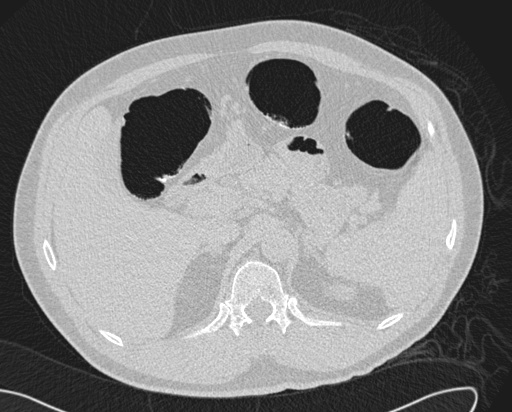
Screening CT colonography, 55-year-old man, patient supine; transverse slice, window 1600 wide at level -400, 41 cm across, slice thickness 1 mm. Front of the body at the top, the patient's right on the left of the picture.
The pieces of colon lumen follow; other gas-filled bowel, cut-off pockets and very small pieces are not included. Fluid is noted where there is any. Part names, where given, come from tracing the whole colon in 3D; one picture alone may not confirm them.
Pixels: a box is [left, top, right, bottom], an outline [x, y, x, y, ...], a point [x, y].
Level: about 14 cm above the iliac crests. 3 separate pieces of colon lumen.
1. Loop of colon, on the patient's right: [121, 89, 210, 198]; 5.8 cm wide.
2. Loop of colon, near the midline: [246, 59, 319, 127]; 4.5 cm wide.
3. Loop of colon, on the patient's left: [346, 101, 420, 168]; 4.5 cm wide.